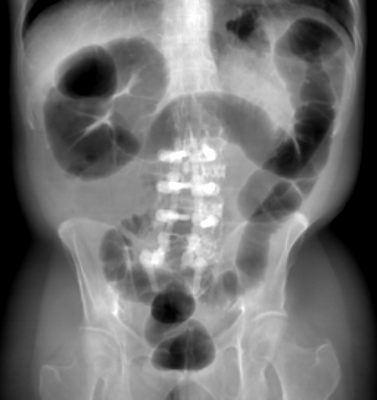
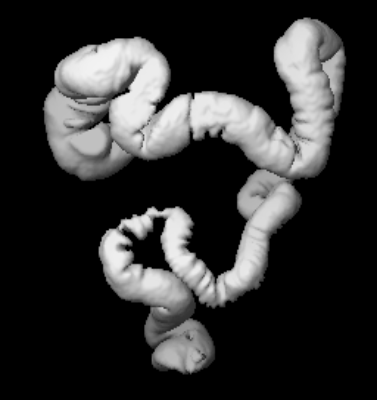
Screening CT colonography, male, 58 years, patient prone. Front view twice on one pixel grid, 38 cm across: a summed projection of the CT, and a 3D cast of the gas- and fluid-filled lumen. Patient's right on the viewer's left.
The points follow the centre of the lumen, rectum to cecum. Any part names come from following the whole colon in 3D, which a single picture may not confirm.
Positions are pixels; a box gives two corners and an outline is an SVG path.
Rectum: (x=179, y=364) -> (x=182, y=354) -> (x=179, y=335) -> (x=162, y=329).
Upper rectum or lowest sigmoid colon: (x=162, y=329) -> (x=167, y=314) -> (x=177, y=303).
Sigmoid colon: (x=177, y=303) -> (x=164, y=287) -> (x=126, y=280) -> (x=113, y=247) -> (x=139, y=226) -> (x=173, y=217) -> (x=176, y=252) -> (x=201, y=281) -> (x=230, y=288) -> (x=243, y=279).
Sigmoid-descending junction: (x=243, y=279) -> (x=254, y=247) -> (x=276, y=214) -> (x=286, y=201).
Descending colon: (x=286, y=201) -> (x=273, y=208) -> (x=250, y=199) -> (x=275, y=175) -> (x=300, y=146) -> (x=317, y=114) -> (x=326, y=78) -> (x=328, y=58).
Splenic flexure: (x=328, y=58) -> (x=312, y=39) -> (x=301, y=47).
Transverse colon: (x=301, y=47) -> (x=307, y=84) -> (x=316, y=122) -> (x=311, y=160) -> (x=276, y=155) -> (x=250, y=129) -> (x=216, y=115) -> (x=177, y=121) -> (x=147, y=145) -> (x=126, y=121) -> (x=149, y=89) -> (x=138, y=57) -> (x=105, y=72).
Hepatic flexure: (x=105, y=72) -> (x=76, y=73) -> (x=93, y=77) -> (x=88, y=87).
Cecum-ascending junction: (x=88, y=87) -> (x=68, y=118) -> (x=67, y=127).
Cecum: (x=67, y=127) -> (x=89, y=156).
Centerline length 164 cm. Gas 1,750 mL, fluid under 10 mL. The lumen is widest in the cecum-ascending junction (4.4 cm). Above the top of the iliac crests, the splenic flexure rises 17 cm and the hepatic flexure 14 cm.